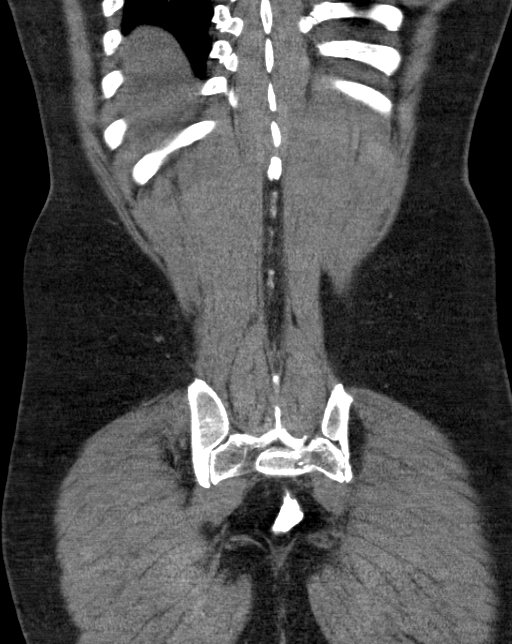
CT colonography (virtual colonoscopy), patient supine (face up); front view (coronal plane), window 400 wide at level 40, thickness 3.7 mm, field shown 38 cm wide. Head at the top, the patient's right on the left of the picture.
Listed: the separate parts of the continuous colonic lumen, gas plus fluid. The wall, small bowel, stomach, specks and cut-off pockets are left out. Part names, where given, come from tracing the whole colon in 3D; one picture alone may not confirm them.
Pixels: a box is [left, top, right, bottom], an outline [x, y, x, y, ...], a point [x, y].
One piece of colon lumen.
1. Rectum: outline [287, 497, 292, 501, 293, 506, 298, 514, 298, 519, 294, 524, 287, 529, 275, 529, 274, 525]; 1.4 cm wide; filled with fluid, tagged (900 HU).